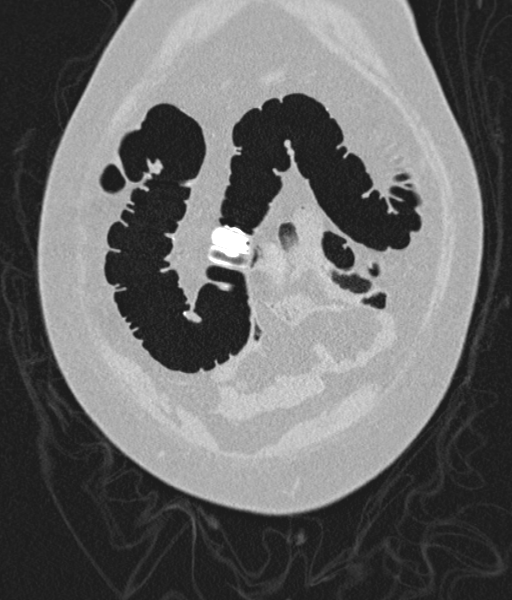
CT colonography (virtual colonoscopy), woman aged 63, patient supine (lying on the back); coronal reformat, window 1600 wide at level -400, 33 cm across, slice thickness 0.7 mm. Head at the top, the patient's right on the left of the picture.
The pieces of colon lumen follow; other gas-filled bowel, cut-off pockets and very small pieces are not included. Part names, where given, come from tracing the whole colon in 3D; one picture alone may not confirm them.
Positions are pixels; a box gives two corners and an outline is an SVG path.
Colon lumen: 3 pieces.
| Part | Side | Place | Width | Content |
| --- | --- | --- | --- | --- |
| hepatic flexure running into the ascending colon | on the patient's right | x1=101 y1=164 x2=124 y2=192 | 1.4 cm | gas only |
| transverse colon running into the hepatic flexure | on the patient's right | outline M159 104L195 121L204 155L195 176L179 183L189 188L185 210L174 231L163 233L171 248L162 258L168 265L158 271H175L189 306L182 316L195 324L202 320L194 309L203 286L211 283L226 292L234 286L209 278V267L240 272L247 296L245 343L226 360L215 359L209 370H173L155 359L115 301V292L127 287L111 284L105 271L107 254L121 252L108 242L110 228L116 222L129 226L121 216L124 210L135 212L127 205L135 204L133 191H148L147 180L164 168L158 157L153 162L146 157L147 171L132 181L120 156L125 137L140 130Z | 3.7 cm | gas-filled; some tagged residue lies along the wall |
| transverse colon | on the patient's left | outline M298 93L321 104L335 121L342 135L335 149L345 148L343 159L351 153L363 164L371 186L362 199L375 190L387 214L397 215L390 199L405 200L391 189L413 193L420 225L408 232L406 246L376 249L342 231L318 203L287 138L282 143L289 166L271 168L280 187L262 219L251 233L221 224L232 158L243 149L234 143V126L270 99L282 103Z | 3.3 cm | gas, with bright residue at its wall |